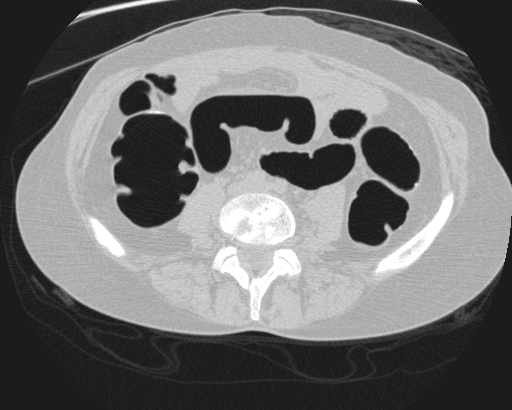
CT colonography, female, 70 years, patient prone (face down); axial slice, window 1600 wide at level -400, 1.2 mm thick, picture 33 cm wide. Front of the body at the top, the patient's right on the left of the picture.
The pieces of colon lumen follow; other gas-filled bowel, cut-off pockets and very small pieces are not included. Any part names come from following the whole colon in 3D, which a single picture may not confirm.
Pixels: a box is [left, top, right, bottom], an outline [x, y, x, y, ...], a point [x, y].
Height: at the iliac crests. The open lumen of the colon shows in 3 places.
1. Colonic loop, on the patient's right: [112, 115, 197, 226]; 3.9 cm wide; filled with gas.
2. Colonic loop, on the patient's left: [349, 181, 407, 244]; 2.5 cm wide; no fluid.
3. Colonic loop, on the patient's left: [362, 127, 418, 189]; 2.7 cm wide; no fluid.